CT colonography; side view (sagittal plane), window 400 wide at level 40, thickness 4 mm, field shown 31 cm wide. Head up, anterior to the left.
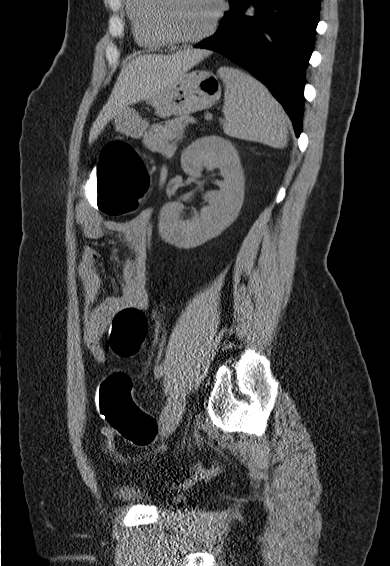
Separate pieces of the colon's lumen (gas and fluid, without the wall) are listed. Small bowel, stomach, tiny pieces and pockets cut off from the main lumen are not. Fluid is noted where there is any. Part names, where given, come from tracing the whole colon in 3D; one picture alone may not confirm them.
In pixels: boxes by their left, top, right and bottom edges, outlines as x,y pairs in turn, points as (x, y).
Patient prone (face down): fluid settles along the anterior wall.
The plane lies 5 cm left of the midline. 3 separate pieces of colon lumen.
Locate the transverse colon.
(l=86, t=142, r=147, b=213), 4.0 cm wide, fluid fills about 15%, tagged bright, near 1340 HU, up to 12 mm deep, fluid at (l=86, t=165, r=100, b=207).
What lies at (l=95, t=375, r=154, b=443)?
Sigmoid colon, 2.7 cm wide, under 5% fluid, tagged bright, near 620 HU, up to 5 mm deep, fluid at (l=95, t=394, r=100, b=406).
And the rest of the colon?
Sigmoid colon near the descending colon, (l=109, t=310, r=146, b=353), 2.7 cm wide.